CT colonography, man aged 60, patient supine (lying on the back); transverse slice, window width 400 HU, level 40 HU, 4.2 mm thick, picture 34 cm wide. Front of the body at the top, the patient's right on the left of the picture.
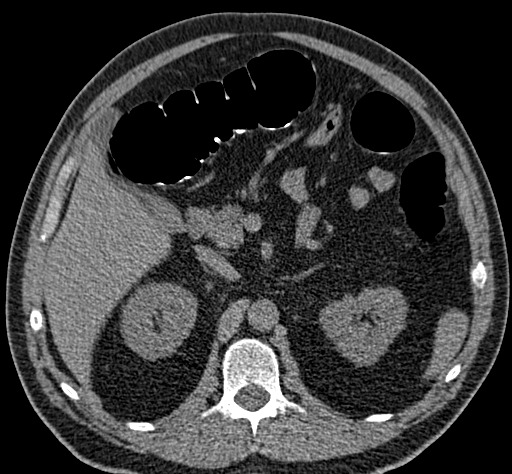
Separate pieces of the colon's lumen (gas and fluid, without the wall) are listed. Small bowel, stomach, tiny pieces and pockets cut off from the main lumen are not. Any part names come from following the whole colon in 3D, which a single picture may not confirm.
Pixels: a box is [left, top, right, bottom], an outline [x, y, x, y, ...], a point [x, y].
Height: about 12 cm above the top of the iliac crests. Colon lumen: 3 pieces.
1. Colonic loop, across the midline: outline [279, 51, 300, 55, 313, 79, 309, 102, 302, 108, 297, 105, 288, 121, 269, 126, 257, 120, 253, 126, 232, 126, 231, 134, 224, 138, 214, 135, 215, 148, 208, 148, 203, 157, 192, 157, 199, 164, 197, 169, 174, 181, 135, 180, 122, 170, 111, 142, 119, 124, 135, 109, 151, 104, 166, 120, 165, 103, 173, 95, 189, 92, 199, 106, 197, 89, 212, 83, 220, 84, 223, 98, 229, 103, 232, 98, 224, 81, 243, 69, 255, 96, 258, 86, 248, 66, 250, 62]; 4.3 cm wide; gas, with bright residue at its wall.
2. Colonic loop, on the patient's left: [353, 93, 413, 150]; 3.4 cm wide; filled with gas.
3. Colonic loop, on the patient's left: [402, 155, 444, 233]; 2.5 cm wide; gas-filled, no fluid.